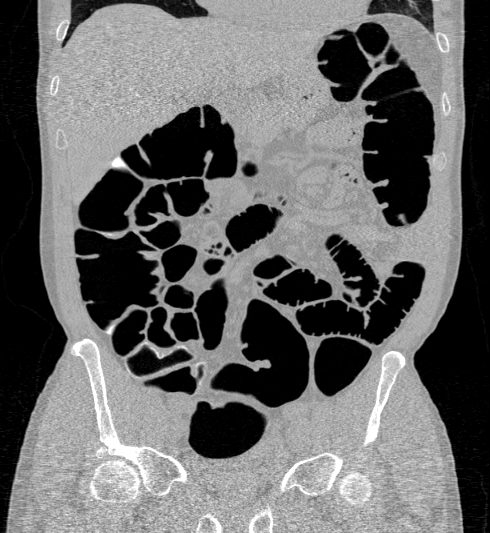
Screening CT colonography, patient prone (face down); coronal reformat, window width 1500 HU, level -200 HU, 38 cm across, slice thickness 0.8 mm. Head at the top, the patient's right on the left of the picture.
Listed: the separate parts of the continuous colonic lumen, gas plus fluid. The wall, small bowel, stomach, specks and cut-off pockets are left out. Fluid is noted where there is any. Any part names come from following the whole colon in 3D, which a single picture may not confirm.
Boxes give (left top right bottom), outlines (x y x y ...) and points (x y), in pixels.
11 separate pieces of colon lumen.
1. Colonic loop, on the patient's right: (75 229 158 328); 4.5 cm wide; gas-filled; some tagged residue lies along the wall.
2. Colonic loop, on the patient's right: (79 170 142 230); 3.2 cm wide.
3. Colonic loop, on the patient's right: outline (207 105 217 111 220 123 227 123 233 134 236 163 230 176 206 177 214 155 211 149 202 158 201 175 169 178 140 175 122 157 124 150 135 145 150 166 150 159 140 145 142 138 146 134 151 136 154 130 193 107 199 108 199 126 204 128 203 107); 4.2 cm wide; gas-filled; some tagged residue lies along the wall.
4. Colonic loop, near the midline: (189 402 264 458); 3.8 cm wide.
5. Colonic loop, near the midline: outline (255 299 285 318 304 339 308 352 304 389 297 398 278 406 269 406 251 393 212 386 219 372 230 364 254 372 272 366 268 358 252 361 242 352 249 344 241 337 243 324 249 304); 3.6 cm wide.
6. Colonic loop, near the midline: (244 164 255 175); 0.8 cm wide.
7. Colonic loop, on the patient's left: (315 337 370 395); 3.6 cm wide.
8. Colonic loop, on the patient's left: outline (341 30 351 32 370 68 354 96 347 101 337 100 333 96 331 87 339 87 342 83 332 81 324 75 319 66 326 65 328 59 318 59 318 54 326 40 337 41 345 36 343 33 334 33); 2.9 cm wide.
9. Colonic loop, on the patient's left: (356 23 387 54); 2.1 cm wide.
10. Colonic loop, on the patient's left: (362 62 433 225); 3.9 cm wide.
11. Colonic loop, on the patient's left: (386 49 398 63); 0.7 cm wide.